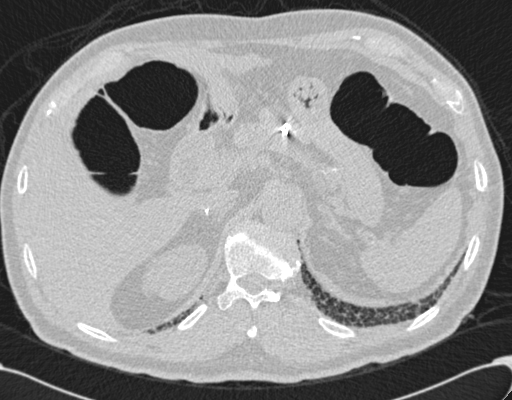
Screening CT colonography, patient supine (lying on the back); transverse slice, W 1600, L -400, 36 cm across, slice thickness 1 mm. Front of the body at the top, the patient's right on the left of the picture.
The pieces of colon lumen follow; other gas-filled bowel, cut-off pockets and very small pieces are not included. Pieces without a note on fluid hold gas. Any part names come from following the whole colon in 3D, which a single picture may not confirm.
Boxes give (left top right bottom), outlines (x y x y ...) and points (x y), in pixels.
The slice lies about 14 cm above the top of the iliac crests. 3 separate pieces of colon lumen.
1. Right colic (hepatic) flexure, on the patient's right: outline (95 96 102 98 121 117 138 151 138 166 128 173 135 176 134 182 125 192 114 192 95 179 94 175 106 173 89 169 74 142 77 120); 3.8 cm wide.
2. Transverse colon near the right colic (hepatic) flexure, on the patient's right: (105 61 196 129); 4.8 cm wide.
3. Splenic flexure running into the transverse colon, on the patient's left: outline (359 72 373 76 382 88 381 97 387 97 385 108 401 105 429 127 428 136 443 133 450 138 456 164 446 180 436 185 394 182 389 171 375 160 374 149 349 137 334 122 334 96 346 78); 4.0 cm wide.